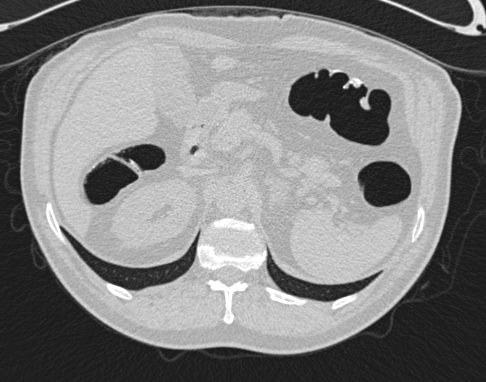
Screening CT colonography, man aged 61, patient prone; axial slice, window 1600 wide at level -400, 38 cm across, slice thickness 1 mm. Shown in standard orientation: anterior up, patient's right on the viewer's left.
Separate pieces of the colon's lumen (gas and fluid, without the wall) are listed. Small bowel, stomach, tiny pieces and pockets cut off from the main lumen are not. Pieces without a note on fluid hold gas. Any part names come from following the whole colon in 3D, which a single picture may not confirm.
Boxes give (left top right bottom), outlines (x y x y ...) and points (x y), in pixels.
The slice lies about 12 cm above the iliac crests. The open lumen of the colon shows in 4 places.
1. Hepatic flexure, on the patient's right: outline (108 159 112 159 126 166 137 176 137 178 121 187 107 201 103 203 91 202 84 186 84 184 87 183 87 176 98 166 101 167 105 163 111 161 110 159 106 161); 2.5 cm wide.
2. Hepatic flexure, on the patient's right: outline (140 145 152 145 159 148 164 154 163 162 155 168 143 169 130 157 127 159 127 161 124 157 117 154 124 153 126 149); 1.8 cm wide.
3. Transverse colon, on the patient's left: outline (321 70 326 70 329 77 345 74 348 79 341 87 344 90 350 85 356 89 363 85 365 95 358 103 366 111 371 109 369 96 373 90 382 90 388 95 388 132 380 143 369 144 344 137 331 126 329 113 318 119 292 108 289 102 292 86 311 73 316 79); 2.9 cm wide; gas-filled; some tagged residue lies along the wall.
4. Descending colon, on the patient's left: (359 162 410 206); 3.3 cm wide.